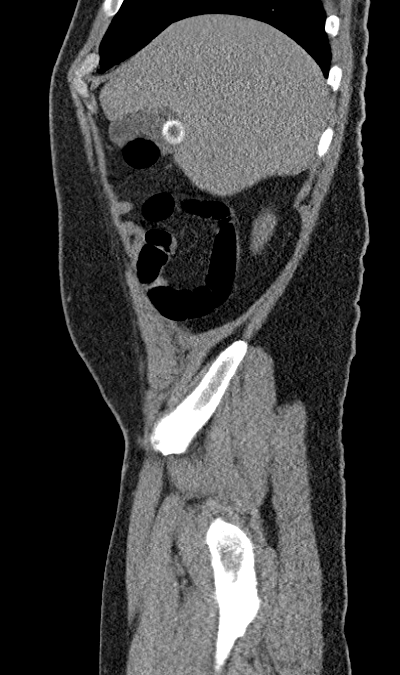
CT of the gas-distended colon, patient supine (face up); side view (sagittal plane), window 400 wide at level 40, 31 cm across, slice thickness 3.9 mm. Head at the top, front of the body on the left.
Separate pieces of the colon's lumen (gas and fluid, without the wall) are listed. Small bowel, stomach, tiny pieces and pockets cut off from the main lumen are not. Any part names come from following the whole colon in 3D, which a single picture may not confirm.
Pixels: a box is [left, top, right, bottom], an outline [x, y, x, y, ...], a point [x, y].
The plane lies 12 cm right of the midline. One piece of colon lumen.
1. Colonic loop: [126, 141, 156, 166]; 1.9 cm wide; gas-filled, no fluid.